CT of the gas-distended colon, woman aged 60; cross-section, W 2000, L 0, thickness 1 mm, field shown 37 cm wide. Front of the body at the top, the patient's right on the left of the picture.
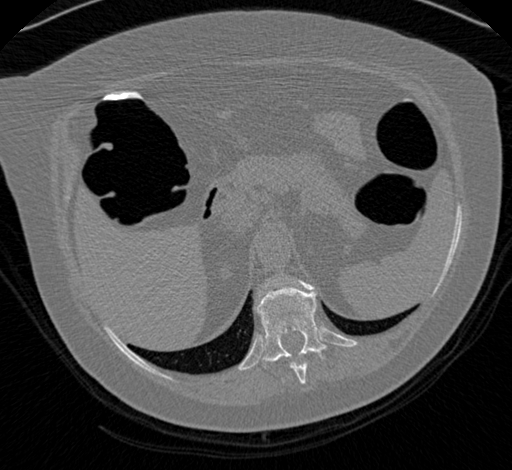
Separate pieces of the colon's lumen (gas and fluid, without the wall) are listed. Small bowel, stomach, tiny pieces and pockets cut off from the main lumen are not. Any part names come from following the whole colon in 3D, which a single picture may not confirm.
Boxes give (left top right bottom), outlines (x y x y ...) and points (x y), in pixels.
The fluid lies against the front wall of the bowel, so the patient is prone (face down).
Level: about 16 cm above the iliac crests. 3 separate pieces of colon lumen.
| Part | Side | Place | Width | Content |
| --- | --- | --- | --- | --- |
| loop of colon | on the patient's right | (82 92 189 224) | 5.1 cm | under 5% fluid, tagged bright, near 1080 HU, up to 7 mm deep, fluid at (103 92 141 101) |
| loop of colon | on the patient's left | (356 174 425 224) | 3.6 cm | gas-filled, no fluid |
| loop of colon | on the patient's left | (377 103 436 168) | 3.9 cm | gas-filled, no fluid |